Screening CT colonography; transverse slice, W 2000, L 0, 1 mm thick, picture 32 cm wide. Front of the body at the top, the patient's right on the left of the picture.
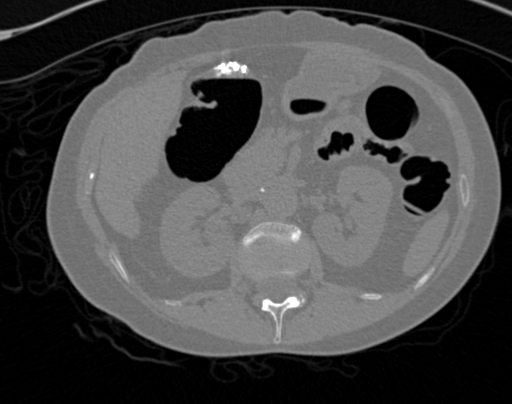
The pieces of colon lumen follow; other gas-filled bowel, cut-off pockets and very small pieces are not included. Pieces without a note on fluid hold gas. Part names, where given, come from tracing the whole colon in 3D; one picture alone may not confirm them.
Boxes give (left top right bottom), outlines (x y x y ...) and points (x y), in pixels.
Patient prone (lying on the front): fluid settles along the anterior wall.
The slice lies about 9 cm above the iliac crests. 3 separate pieces of colon lumen.
Transverse colon, on the patient's right, at outline (220 59 244 65 254 74 261 95 258 117 249 137 217 174 207 180 192 180 171 169 166 145 182 126 180 119 185 110 214 109 218 105 215 99 202 100 203 92 198 89 195 94 192 86 204 69): 3.7 cm wide, fluid fills about 10%, tagged bright, near 470 HU, up to 15 mm deep, fluid at (197 59 255 82). Splenic flexure, on the patient's left, at (366 87 416 139): 2.9 cm wide. Descending colon running into the splenic flexure, on the patient's left, at (401 157 449 210): 1.8 cm wide.
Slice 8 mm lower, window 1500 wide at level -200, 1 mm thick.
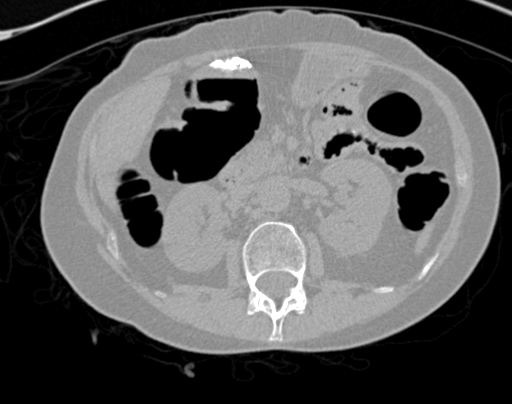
Colon lumen: 4 pieces.
Right colic (hepatic) flexure, on the patient's right, at outline (129 171 135 172 136 175 128 181 144 180 148 183 148 190 139 192 130 198 152 195 156 202 154 210 161 216 159 236 154 243 148 246 139 244 130 233 128 226 130 220 124 216 120 202 122 200 117 195 118 188 128 181 123 180 122 177): 2.0 cm wide. Transverse colon, on the patient's right, at outline (226 57 243 59 256 75 255 106 260 116 257 128 213 176 182 182 174 168 171 179 163 177 150 155 157 126 166 120 187 122 183 114 193 108 228 111 234 104 228 99 201 100 197 81 188 91 185 89 192 74): 4.0 cm wide, fluid fills about 15%, tagged (320 HU), up to 19 mm deep, fluid at (189 57 256 86) and (156 120 187 133). Transverse colon near the splenic flexure, on the patient's left, at (368 93 420 135): 2.5 cm wide. Descending colon near the splenic flexure, on the patient's left, at (398 172 448 229): 2.4 cm wide.
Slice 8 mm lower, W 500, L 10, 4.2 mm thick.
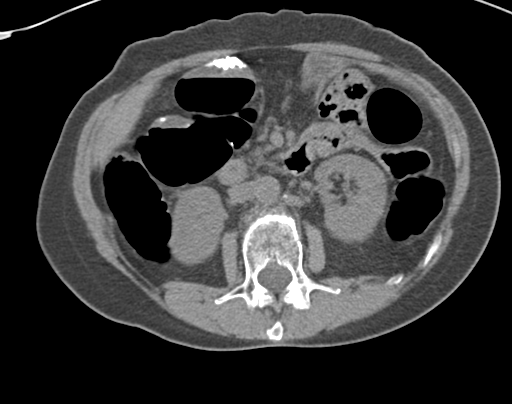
The open lumen of the colon shows in 6 places.
Right colic (hepatic) flexure, on the patient's right, at (106 162 168 257): 3.0 cm wide. Transverse colon, on the patient's right, at (139 116 249 184): 3.8 cm wide, about 10% fluid, not tagged, about 30 HU, up to 9 mm deep, fluid at (155 116 196 130). Transverse colon, on the patient's right, at (176 58 253 112): 3.1 cm wide, about 35% fluid, up to 16 mm deep, fluid at (183 58 253 82). Transverse colon near the splenic flexure, on the patient's left, at (368 90 420 142): 3.0 cm wide. Descending colon, on the patient's left, at (389 215 406 237): 0.7 cm wide. Descending colon near the splenic flexure, on the patient's left, at (393 179 441 232): 2.1 cm wide.